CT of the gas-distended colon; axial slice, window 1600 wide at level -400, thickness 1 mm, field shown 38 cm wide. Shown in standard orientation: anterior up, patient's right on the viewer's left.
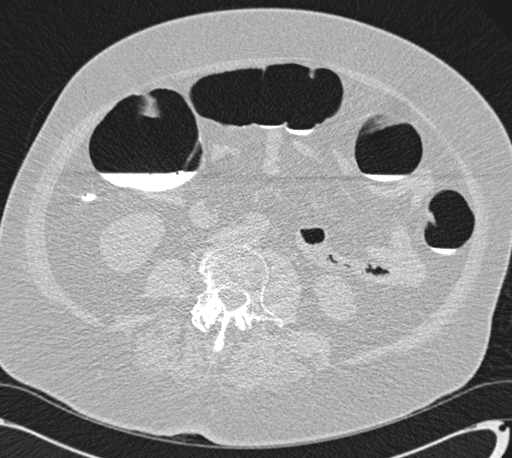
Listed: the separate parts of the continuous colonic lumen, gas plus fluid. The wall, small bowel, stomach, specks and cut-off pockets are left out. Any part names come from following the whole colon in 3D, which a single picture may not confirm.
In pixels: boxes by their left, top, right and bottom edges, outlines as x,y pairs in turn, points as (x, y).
The fluid lies against the posterior wall of the bowel, so the patient is supine (lying on the back).
Level: about 2 cm above the top of the iliac crests. Colon lumen: 4 pieces.
| Part | Side | Place | Width | Content |
| --- | --- | --- | --- | --- |
| colonic loop | on the patient's right | (l=89, t=89, r=201, b=191) | 5.4 cm | 15% of it is fluid, tagged (800 HU), up to 17 mm deep, fluid at (l=101, t=169, r=194, b=191) |
| colonic loop | on the patient's left | (l=191, t=64, r=342, b=134) | 4.6 cm | a little fluid, tagged bright, near 640 HU, fluid at (l=273, t=122, r=311, b=134) |
| colonic loop | on the patient's left | (l=355, t=124, r=421, b=180) | 3.8 cm | about 10% fluid, tagged bright, near 850 HU, up to 6 mm deep, fluid at (l=365, t=173, r=404, b=180) |
| colonic loop | on the patient's left | (l=425, t=191, r=473, b=247) | 2.7 cm | gas-filled; some tagged residue lies along the wall |